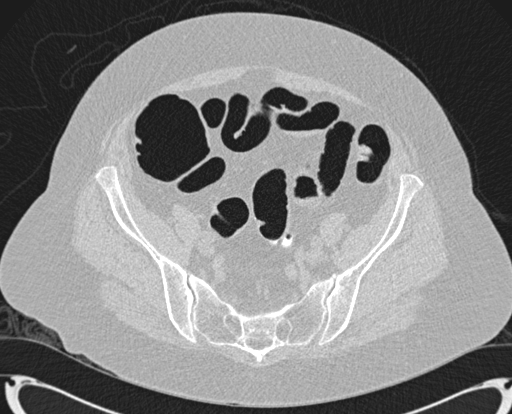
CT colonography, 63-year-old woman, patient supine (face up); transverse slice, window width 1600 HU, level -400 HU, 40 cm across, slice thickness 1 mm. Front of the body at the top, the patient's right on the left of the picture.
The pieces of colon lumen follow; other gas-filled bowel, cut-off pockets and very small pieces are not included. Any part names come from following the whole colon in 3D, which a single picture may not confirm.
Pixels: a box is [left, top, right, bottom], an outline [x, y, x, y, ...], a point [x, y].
Level: about 6 cm below the top of the iliac crests. Colon lumen: 4 pieces.
Cecum, on the patient's right, at [136, 95, 209, 180]: 5.0 cm wide, gas only. Sigmoid colon, near the midline, at [211, 198, 248, 236]: 1.9 cm wide, filled with gas. Sigmoid colon, near the midline, at [253, 169, 291, 245]: 2.5 cm wide, about 5% fluid, tagged bright, near 450 HU, up to 6 mm deep, fluid at [270, 238, 291, 245]. Sigmoid colon near the descending colon, on the patient's left, at outline [369, 125, 375, 125, 382, 129, 389, 146, 389, 154, 381, 166, 378, 175, 372, 181, 362, 181, 357, 177, 358, 162, 369, 162, 370, 157, 374, 154, 368, 145, 363, 142, 359, 143, 361, 132]: 1.7 cm wide, no fluid.